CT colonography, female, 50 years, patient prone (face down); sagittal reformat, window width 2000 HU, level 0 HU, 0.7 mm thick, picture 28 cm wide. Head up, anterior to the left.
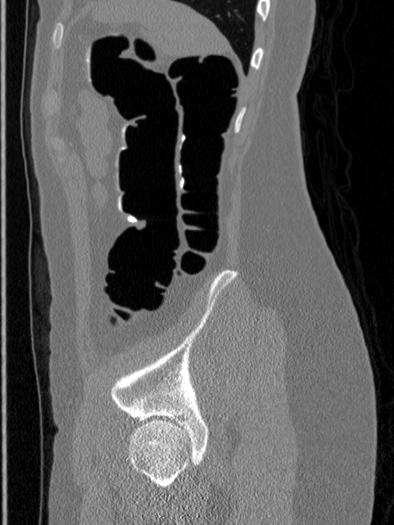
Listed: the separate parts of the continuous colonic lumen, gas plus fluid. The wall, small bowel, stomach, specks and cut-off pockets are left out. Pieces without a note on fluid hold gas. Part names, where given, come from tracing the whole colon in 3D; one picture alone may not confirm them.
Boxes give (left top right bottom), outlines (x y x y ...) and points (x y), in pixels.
The plane lies 9 cm left of the midline. The open lumen of the colon shows in 4 places.
1. Splenic flexure running into the transverse colon: outline (109 36 123 36 127 40 128 45 118 58 134 60 148 71 163 74 175 100 173 178 178 245 172 251 175 265 169 283 153 282 164 291 159 294 162 299 157 308 151 310 143 306 134 310 116 303 106 292 107 274 115 272 109 268 108 257 117 239 128 228 141 230 147 226 145 219 124 211 125 191 120 186 120 155 128 148 128 126 136 128 136 121 147 116 126 119 115 98 98 91 87 75 87 49); 3.9 cm wide; under 5% fluid, tagged bright, near 300 HU, up to 5 mm deep, fluid at (86 47 92 75).
2. Splenic flexure: (135 40 154 59); 1.0 cm wide.
3. Descending colon: outline (208 56 222 56 230 61 237 86 230 89 235 91 230 95 235 98 235 105 227 127 220 133 223 144 215 175 217 238 210 251 202 251 189 245 185 232 204 229 183 219 184 214 199 212 184 209 181 202 182 195 189 191 180 187 184 177 178 169 182 165 180 145 185 135 185 112 177 83 183 76 172 78 169 69 178 59 197 57 201 64); 3.6 cm wide; under 5% fluid, tagged bright, near 1050 HU, up to 4 mm deep, fluid at (180 178 185 187).
4. Descending colon: (181 252 204 273); 1.4 cm wide.